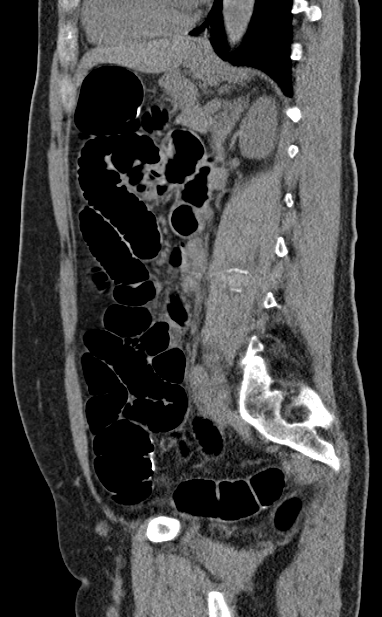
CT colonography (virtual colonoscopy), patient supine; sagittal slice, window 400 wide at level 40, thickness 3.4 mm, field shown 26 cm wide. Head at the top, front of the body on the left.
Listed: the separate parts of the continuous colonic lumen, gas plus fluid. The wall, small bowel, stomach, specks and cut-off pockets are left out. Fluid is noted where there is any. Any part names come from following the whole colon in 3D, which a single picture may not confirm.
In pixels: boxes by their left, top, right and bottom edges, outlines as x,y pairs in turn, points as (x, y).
The plane lies 3 cm left of the midline. The open lumen of the colon shows in 6 places.
1. Transverse colon: (l=75, t=68, r=141, b=131); 3.8 cm wide.
2. Sigmoid colon: (l=95, t=421, r=152, b=501); 2.9 cm wide; gas, with bright residue at its wall.
3. Sigmoid colon: (l=175, t=480, r=216, b=514); 2.1 cm wide.
4. Sigmoid colon: (l=221, t=481, r=256, b=518); 2.0 cm wide.
5. Sigmoid colon: (l=252, t=469, r=282, b=504); 1.8 cm wide.
6. Upper rectum or lowest sigmoid colon: (l=279, t=503, r=295, b=525); 0.8 cm wide.